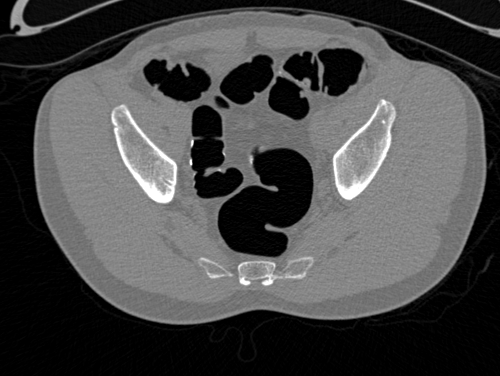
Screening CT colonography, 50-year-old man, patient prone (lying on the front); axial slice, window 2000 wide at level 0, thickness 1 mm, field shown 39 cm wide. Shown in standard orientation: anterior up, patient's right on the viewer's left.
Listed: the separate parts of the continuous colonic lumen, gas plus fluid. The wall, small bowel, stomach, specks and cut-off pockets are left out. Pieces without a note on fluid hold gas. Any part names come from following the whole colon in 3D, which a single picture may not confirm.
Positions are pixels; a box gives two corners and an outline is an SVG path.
Height: about 11 cm below the top of the iliac crests. Colon lumen: 6 pieces.
1. Sigmoid colon, on the patient's right: outline M201 106L210 107L220 117L221 135L212 137L222 142L223 156L220 164L207 166L202 176L207 177L215 172L224 174L228 169L234 168L242 177L241 182L224 195L202 197L195 187L198 171L192 167L191 150L194 141L204 137L193 135L192 125L193 113Z; 2.2 cm wide; gas-filled; some tagged residue lies along the wall.
2. Rectum near the sigmoid colon, near the midline: outline M276 149L292 150L307 161L312 176L307 210L290 225H263L265 230L286 237L280 254L235 250L219 229L220 209L247 187L279 190L274 184L263 183L254 166L255 153Z; 3.6 cm wide.
3. Sigmoid colon, near the midline: outline M259 55L271 59L269 66L272 76L269 82L260 91L254 90L252 92L253 97L248 101L243 103L233 101L221 91L220 86L223 80L234 69L242 64L251 63Z; 2.4 cm wide.
4. Sigmoid colon, on the patient's left: x1=269 y1=77 x2=308 y2=118; 2.3 cm wide.
5. Sigmoid colon, on the patient's left: outline M304 52L311 53L309 61L312 65L314 64L315 60L316 61L318 87V89L316 90L311 88L312 81L308 76H304L300 80L284 68L286 62L293 55L297 54L302 57Z; 1.7 cm wide.
6. Sigmoid colon, on the patient's left: x1=318 y1=49 x2=362 y2=95; 2.8 cm wide.